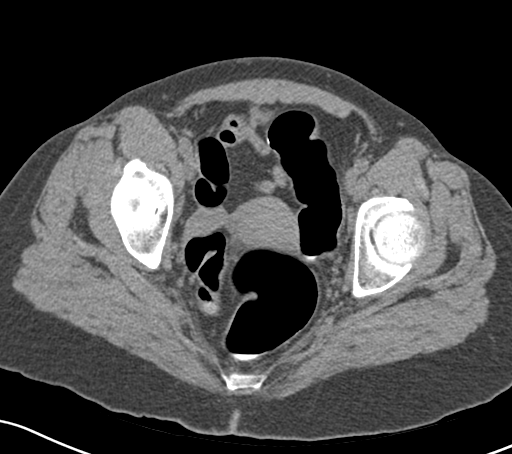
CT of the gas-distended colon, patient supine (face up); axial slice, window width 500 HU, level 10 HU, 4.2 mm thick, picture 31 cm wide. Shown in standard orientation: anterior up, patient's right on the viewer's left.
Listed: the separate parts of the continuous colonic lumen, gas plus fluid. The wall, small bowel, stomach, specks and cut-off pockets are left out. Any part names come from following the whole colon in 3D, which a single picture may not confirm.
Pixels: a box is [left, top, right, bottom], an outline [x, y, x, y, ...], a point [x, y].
The slice lies about 12 cm below the iliac crests. The open lumen of the colon shows in 2 places.
Rectum, near the midline, at [229, 254, 315, 358]: 3.4 cm wide, a little fluid, contrast-tagged, about 320 HU, up to 5 mm deep, fluid at [234, 351, 262, 358]. Sigmoid colon, on the patient's left, at outline [292, 112, 311, 119, 306, 140, 323, 145, 324, 158, 337, 187, 340, 218, 334, 241, 314, 259, 306, 257, 299, 221, 300, 213, 310, 204, 299, 198, 295, 180, 269, 136, 275, 121]: 2.4 cm wide, under 5% fluid, up to 4 mm deep, fluid at [306, 254, 316, 259].